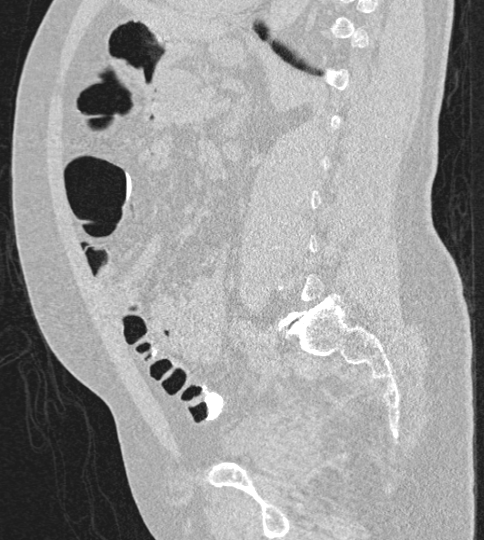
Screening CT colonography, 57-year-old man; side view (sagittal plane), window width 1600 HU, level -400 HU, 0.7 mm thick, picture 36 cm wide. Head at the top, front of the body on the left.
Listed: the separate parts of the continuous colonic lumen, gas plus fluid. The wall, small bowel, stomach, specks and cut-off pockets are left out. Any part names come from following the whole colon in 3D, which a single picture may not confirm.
In pixels: boxes by their left, top, right and bottom edges, outlines as x,y pairs in turn, points as (x, y).
Position: supine (lying on the back), as the fluid layers on the posterior side.
The plane lies 4 cm left of the midline. The open lumen of the colon shows in 7 places.
1. Loop of colon: (l=65, t=156, r=130, b=236); 4.3 cm wide; under 5% fluid, contrast-tagged, about 1200 HU, up to 4 mm deep, fluid at (l=125, t=176, r=130, b=194).
2. Loop of colon: outline (110,71,117,83,128,92,131,104,123,113,114,111,110,114,111,118,104,126,95,127,92,126,90,120,99,119,106,115,104,113,82,111,79,109,77,101,85,89,103,83,102,74); 2.3 cm wide; no fluid.
3. Loop of colon: (l=123, t=316, r=145, b=343); 1.4 cm wide; no fluid.
4. Loop of colon: outline (163,359,168,360,171,365,157,379,151,375,151,366,157,361); 1.0 cm wide; gas-filled, no fluid.
5. Loop of colon: outline (178,369,185,374,184,381,175,392,169,393,162,383); 1.1 cm wide; filled with gas.
6. Loop of colon: (l=182, t=386, r=213, b=399); 0.7 cm wide; 25% of it is fluid, contrast-tagged, about 460 HU, up to 10 mm deep, fluid at (l=200, t=386, r=213, b=393).
7. Loop of colon: outline (206,400,223,401,224,403,222,406,222,410,221,412,214,418,211,418,210,419,203,418,198,420,197,422,190,411,189,407,190,409,191,407,194,407,200,403,205,403); 1.4 cm wide; 60% of it is fluid, tagged (1090 HU), up to 16 mm deep, fluid at (l=204, t=400, r=224, b=419).